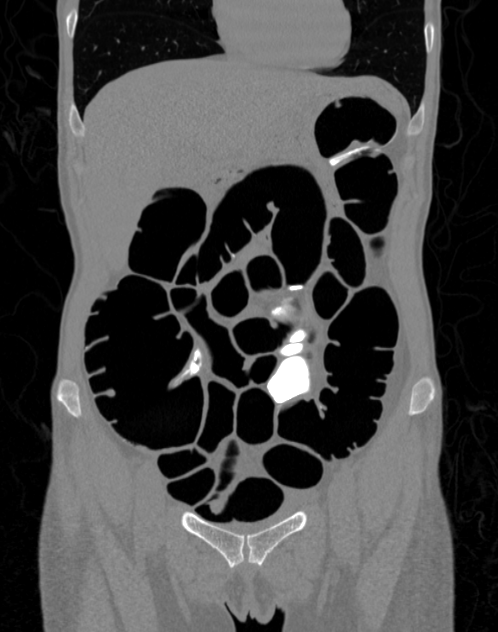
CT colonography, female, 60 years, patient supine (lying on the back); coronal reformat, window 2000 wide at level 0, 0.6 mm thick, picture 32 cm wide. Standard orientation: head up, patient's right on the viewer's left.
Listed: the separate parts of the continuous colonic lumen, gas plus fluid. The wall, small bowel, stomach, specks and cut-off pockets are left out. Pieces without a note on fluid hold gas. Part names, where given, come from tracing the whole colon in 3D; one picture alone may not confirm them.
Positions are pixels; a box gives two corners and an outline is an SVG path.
8 separate pieces of colon lumen.
1. Cecum near the ascending colon, on the patient's right: x1=85 y1=275 x2=202 y2=448; 4.8 cm wide; gas-filled; some tagged residue lies along the wall.
2. Transverse colon near the hepatic flexure, on the patient's right: x1=129 y1=189 x2=205 y2=280; 3.6 cm wide.
3. Transverse colon, across the midline: outline M282 165L300 168L311 175L325 211L318 263L302 288H288L284 265L273 250L272 228L280 210L273 200L265 204L271 217L261 229L255 232L241 218L250 233L249 240L235 252L225 241L229 259L225 261L219 254L221 266L212 277L200 282L196 272L195 284L176 283L188 260L199 256L215 211L228 191L256 170Z; 3.3 cm wide; under 5% fluid, tagged (1290 HU), fluid at x1=288 y1=284 x2=302 y2=289.
4. Transverse colon, on the patient's left: outline M297 330H303L306 333L302 341L303 348L298 355L307 364L309 388L306 392L287 400L276 401L267 385L286 357L280 352L281 349L288 343V338L292 333Z; 2.2 cm wide; fluid-filled, almost no gas, tagged (2600 HU).
5. Transverse colon, near the midline: x1=271 y1=307 x2=286 y2=316; 0.6 cm wide; fluid-filled, almost no gas, tagged bright, near 750 HU.
6. Transverse colon, on the patient's left: outline M368 288L384 290L395 310L394 345L372 347L374 351H392V366L383 374L385 378L375 379L384 384L383 393L368 396L381 405L377 419L372 418V435L360 446L353 441L352 448H345L346 456L330 453L328 459L306 443L279 435L278 416L302 400H312L320 419H324L328 407L320 400L321 391L329 389L336 394L339 390L328 382L333 373L327 371L324 362L328 344L341 345L329 337V327L355 294Z; 3.5 cm wide.
7. Left colic (splenic) flexure, on the patient's left: x1=315 y1=98 x2=395 y2=157; 2.6 cm wide; gas, with bright residue at its wall.
8. Transverse colon near the left colic (splenic) flexure, on the patient's left: x1=335 y1=154 x2=396 y2=232; 2.8 cm wide.